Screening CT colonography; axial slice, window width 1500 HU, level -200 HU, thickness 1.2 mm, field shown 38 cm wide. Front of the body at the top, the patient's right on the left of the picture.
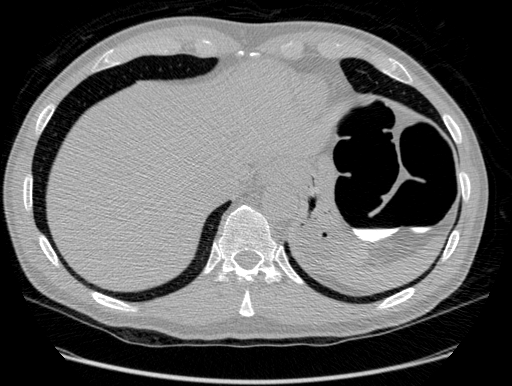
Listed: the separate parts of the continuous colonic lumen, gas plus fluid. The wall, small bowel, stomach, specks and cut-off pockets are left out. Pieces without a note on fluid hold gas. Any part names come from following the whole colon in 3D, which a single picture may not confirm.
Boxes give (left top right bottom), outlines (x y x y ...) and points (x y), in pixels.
Position: supine (face up), as the fluid layers on the back side.
The slice lies about 18 cm above the iliac crests. The open lumen of the colon shows in one place.
1. Splenic flexure running into the transverse colon, on the patient's left: (333 101 456 241); 3.7 cm wide; fluid fills about 5%, tagged (790 HU), fluid at (352 225 430 241).